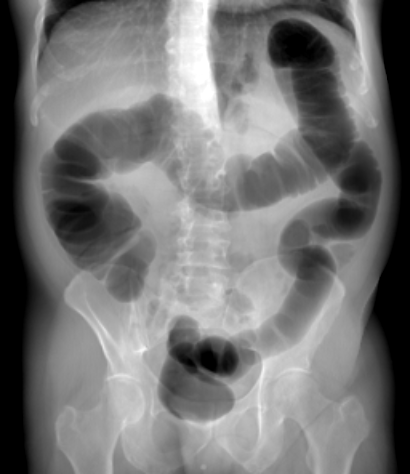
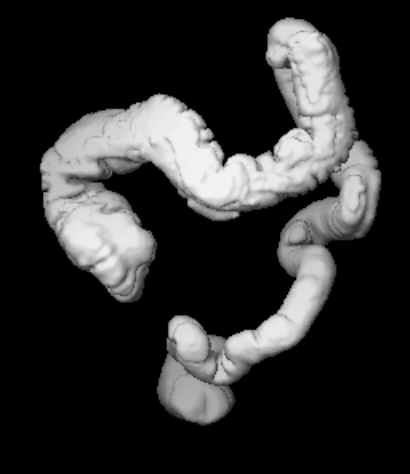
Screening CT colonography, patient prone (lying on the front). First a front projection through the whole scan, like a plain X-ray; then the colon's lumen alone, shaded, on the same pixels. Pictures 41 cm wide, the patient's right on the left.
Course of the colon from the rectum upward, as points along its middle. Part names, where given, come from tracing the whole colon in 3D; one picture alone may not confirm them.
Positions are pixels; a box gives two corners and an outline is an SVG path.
Rectum: (x=199, y=416) to (x=199, y=399) to (x=181, y=369) to (x=195, y=358).
Rectosigmoid region: (x=195, y=358) to (x=217, y=355) to (x=195, y=348).
Sigmoid colon: (x=195, y=348) to (x=184, y=329) to (x=194, y=345) to (x=211, y=368) to (x=239, y=359) to (x=265, y=344) to (x=292, y=321) to (x=302, y=303).
Junction of the sigmoid and descending colon: (x=302, y=303) to (x=317, y=273) to (x=302, y=263) to (x=294, y=254).
Descending colon: (x=294, y=254) to (x=310, y=222) to (x=339, y=221) to (x=362, y=213) to (x=363, y=178) to (x=343, y=154) to (x=327, y=118) to (x=306, y=86) to (x=300, y=52).
Left colic (splenic) flexure: (x=300, y=52) to (x=291, y=41) to (x=313, y=55) to (x=320, y=70).
Transverse colon: (x=320, y=70) to (x=329, y=108) to (x=327, y=145) to (x=299, y=171) to (x=263, y=187) to (x=227, y=192) to (x=193, y=174) to (x=178, y=139) to (x=148, y=128) to (x=134, y=136).
Right colic (hepatic) flexure: (x=134, y=136) to (x=102, y=138) to (x=70, y=160).
Ascending colon: (x=70, y=160) to (x=67, y=194) to (x=78, y=224) to (x=111, y=233) to (x=118, y=239).
Upper cecum or lowest ascending colon: (x=118, y=239) to (x=127, y=273).
Cecum: (x=127, y=273) to (x=108, y=256) to (x=100, y=250).
Length along the centre, lowest rectum to cecum: 160 cm. Lumen volume: 2,350 mL gas, 170 mL fluid. Widest in the ascending colon, 4.5 cm. The splenic flexure is 21 cm and the hepatic flexure 11 cm above the iliac crests.